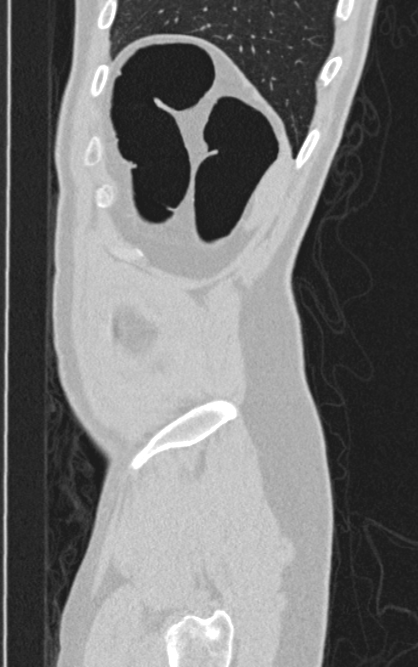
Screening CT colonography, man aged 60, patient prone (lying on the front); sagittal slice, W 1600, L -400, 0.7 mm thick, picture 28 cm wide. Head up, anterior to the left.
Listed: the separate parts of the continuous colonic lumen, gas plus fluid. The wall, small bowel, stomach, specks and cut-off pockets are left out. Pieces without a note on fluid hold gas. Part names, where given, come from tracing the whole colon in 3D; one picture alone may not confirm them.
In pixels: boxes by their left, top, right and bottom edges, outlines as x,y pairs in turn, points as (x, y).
The plane lies 13 cm left of the midline. 2 separate pieces of colon lumen.
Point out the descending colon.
Outline (222,97,236,98,261,113,273,132,277,152,229,232,206,241,197,229,195,179,204,160,219,152,217,148,208,150,204,130,213,107), 3.8 cm wide.
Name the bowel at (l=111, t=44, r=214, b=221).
Splenic flexure running into the transverse colon, 4.0 cm wide.